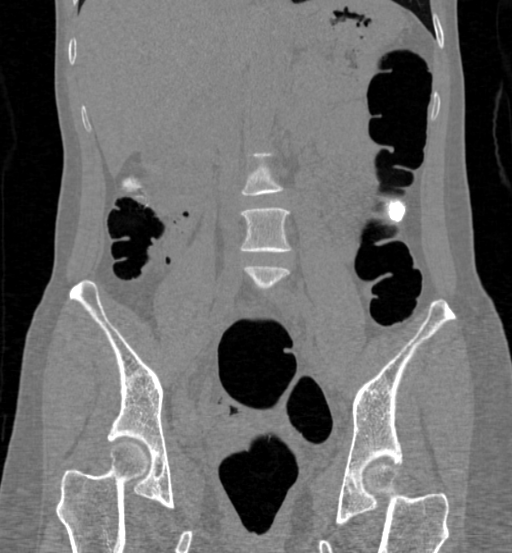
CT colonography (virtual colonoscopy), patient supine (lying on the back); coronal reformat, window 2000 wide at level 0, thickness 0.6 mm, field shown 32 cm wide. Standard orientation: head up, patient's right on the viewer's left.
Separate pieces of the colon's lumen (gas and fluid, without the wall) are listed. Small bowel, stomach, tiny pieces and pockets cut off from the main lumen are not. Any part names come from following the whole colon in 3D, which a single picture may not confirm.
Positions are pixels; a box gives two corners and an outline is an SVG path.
The open lumen of the colon shows in 7 places.
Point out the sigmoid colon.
On the patient's left, x1=287 y1=378 x2=331 y2=442, 2.4 cm wide, gas-filled, no fluid.
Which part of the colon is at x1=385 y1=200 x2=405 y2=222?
Transverse colon, 1.2 cm wide, fluid-filled, almost no gas, tagged bright, near 1520 HU.
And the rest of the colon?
Ascending colon, on the patient's right, outline M122 198H130L140 209L141 206L143 210L149 209L153 214L151 217L156 218L162 225L159 235L149 238L151 243L145 248L146 259L140 266V272L130 278L119 277L115 272L116 262L125 261L128 257L123 255L115 258L112 246L115 242H126L131 238L128 235L112 237L108 224L111 212L121 209L116 204L117 200Z, 1.9 cm wide, gas-filled, no fluid.
Rectosigmoid region, near the midline, x1=218 y1=320 x2=295 y2=407, 4.2 cm wide, gas-filled, no fluid.
Rectum, near the midline, outline M271 438L284 444L292 454L297 473L268 528L257 533L244 525L221 482L219 470L226 458L249 452L258 439H267L268 443Z, 3.9 cm wide, filled with gas.
Descending colon near the sigmoid colon, on the patient's left, outline M371 223L383 228L386 236L374 240L373 245L403 243L411 257V268L418 270L421 278L420 290L410 314L390 324L377 322L370 307L371 301L379 297L372 291L374 285L391 278L393 273L389 270L364 279L355 268L364 230Z, 2.2 cm wide, gas only.
Descending colon running into the splenic flexure, on the patient's left, x1=367 y1=51 x2=431 y2=190, 3.3 cm wide, no fluid.